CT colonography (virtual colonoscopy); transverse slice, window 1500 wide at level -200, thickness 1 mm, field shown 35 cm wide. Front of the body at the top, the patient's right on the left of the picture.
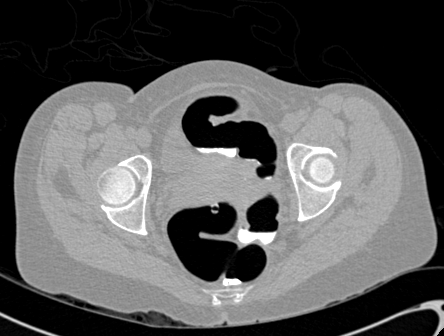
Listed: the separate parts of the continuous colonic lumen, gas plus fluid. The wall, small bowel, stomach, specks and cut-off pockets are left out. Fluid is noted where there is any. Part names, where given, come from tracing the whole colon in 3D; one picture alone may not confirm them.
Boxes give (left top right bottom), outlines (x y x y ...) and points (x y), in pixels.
Patient supine: fluid settles along the posterior wall.
Level: about 11 cm below the top of the iliac crests. 3 separate pieces of colon lumen.
1. Rectum near the sigmoid colon, near the midline: outline (219 203 234 210 232 226 223 233 200 230 198 237 231 242 236 245 236 252 256 245 265 255 260 272 236 284 223 283 226 269 214 280 192 273 178 256 168 234 168 223 178 212 208 206 212 214 217 214 219 210 213 208 218 209); 3.0 cm wide; under 5% fluid, tagged (1470 HU), up to 7 mm deep, fluid at (222 277 241 285).
2. Sigmoid colon, across the midline: outline (217 96 231 98 236 107 221 115 210 113 207 120 213 127 230 121 262 125 275 147 275 158 270 163 274 165 272 174 258 175 257 169 263 164 257 158 241 156 237 146 236 153 228 156 217 151 200 151 188 139 182 126 188 107 199 99); 2.5 cm wide; fluid fills about 5%, tagged (1280 HU), up to 8 mm deep, fluid at (196 147 236 156).
3. Sigmoid colon, on the patient's left: (247 198 277 243); 2.1 cm wide; fluid fills about 25%, tagged (1150 HU), up to 11 mm deep, fluid at (249 230 275 243).